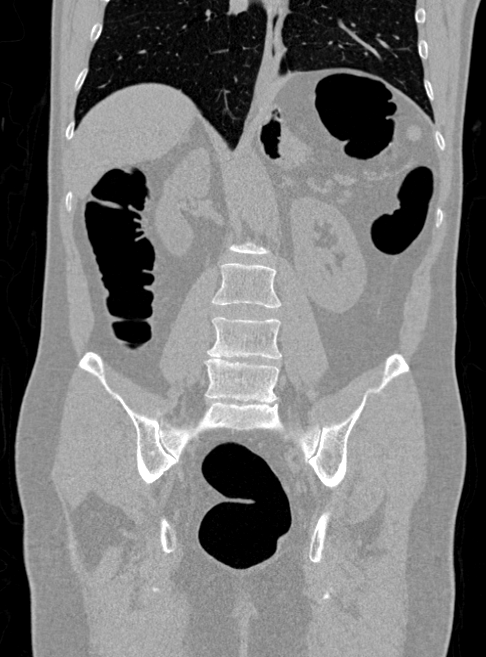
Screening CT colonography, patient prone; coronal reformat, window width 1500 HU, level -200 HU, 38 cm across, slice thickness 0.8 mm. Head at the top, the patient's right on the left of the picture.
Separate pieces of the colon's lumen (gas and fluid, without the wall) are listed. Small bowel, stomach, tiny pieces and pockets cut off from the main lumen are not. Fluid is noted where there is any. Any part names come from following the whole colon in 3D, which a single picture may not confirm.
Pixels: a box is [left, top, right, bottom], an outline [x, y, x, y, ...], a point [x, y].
4 separate pieces of colon lumen.
1. Colonic loop, on the patient's right: outline [114, 169, 130, 175, 138, 170, 144, 176, 143, 208, 139, 210, 131, 204, 126, 207, 140, 217, 132, 218, 140, 226, 134, 230, 142, 231, 133, 241, 145, 237, 154, 254, 152, 268, 141, 270, 153, 276, 148, 285, 142, 286, 152, 295, 151, 313, 140, 319, 149, 325, 150, 337, 134, 347, 115, 333, 113, 323, 129, 319, 109, 311, 110, 292, 102, 279, 86, 225, 86, 205, 90, 202, 123, 208, 92, 193, 100, 179]; 3.6 cm wide.
2. Colonic loop, near the midline: [199, 443, 290, 568]; 4.9 cm wide.
3. Colonic loop, on the patient's left: [316, 74, 395, 159]; 4.9 cm wide.
4. Colonic loop, on the patient's left: outline [419, 167, 427, 168, 432, 180, 422, 227, 402, 251, 386, 253, 377, 248, 373, 241, 373, 223, 381, 216, 392, 215, 401, 208, 398, 197, 400, 188, 407, 175]; 3.0 cm wide.